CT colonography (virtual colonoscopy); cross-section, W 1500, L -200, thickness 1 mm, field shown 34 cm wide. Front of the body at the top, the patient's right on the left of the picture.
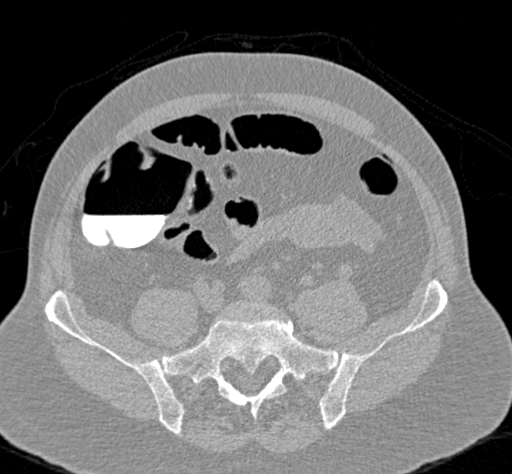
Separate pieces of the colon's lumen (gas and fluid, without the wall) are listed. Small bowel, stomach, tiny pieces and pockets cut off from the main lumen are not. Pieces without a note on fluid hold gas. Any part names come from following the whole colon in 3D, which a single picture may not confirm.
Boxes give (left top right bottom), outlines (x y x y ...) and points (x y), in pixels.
The fluid lies against the posterior wall of the bowel, so the patient is supine.
Height: about 3 cm below the iliac crests. Colon lumen: 4 pieces.
1. Colon, on the patient's right: (84 142 191 247); 4.8 cm wide; fluid fills about 30%, contrast-tagged, about 1090 HU, up to 23 mm deep, fluid at (84 213 165 247).
2. Colon, on the patient's right: (194 172 210 210); 1.0 cm wide.
3. Colon, near the midline: (232 114 321 153); 2.1 cm wide.
4. Colon, on the patient's left: (360 158 396 193); 1.9 cm wide.
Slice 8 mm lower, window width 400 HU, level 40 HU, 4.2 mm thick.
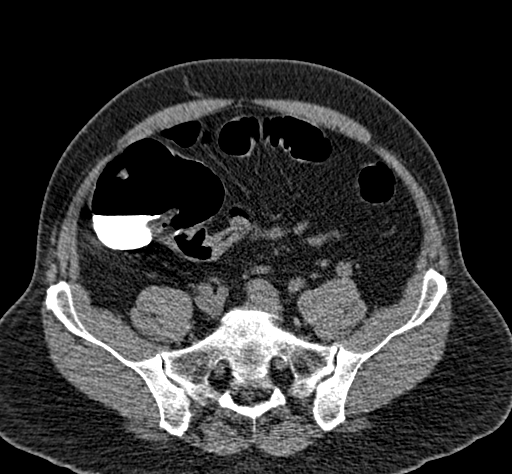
5 separate pieces of colon lumen.
1. Colon, on the patient's right: outline (143 140 157 142 181 165 189 161 207 169 220 183 222 197 213 213 183 227 172 223 181 211 174 201 143 224 141 246 113 248 99 238 94 226 93 203 98 181 114 162 110 182 131 178 134 174 126 151); 3.6 cm wide; about 20% fluid, tagged bright, near 1110 HU, up to 24 mm deep, fluid at (94 213 158 249).
2. Colon, near the midline: outline (244 119 250 123 252 121 256 123 257 135 251 127 247 126 245 132 248 146 244 152 235 153 221 145 219 141 220 136 225 126 231 123 240 123 244 125); 1.7 cm wide.
3. Colon, on the patient's left: outline (285 118 305 123 320 133 312 151 304 158 293 155 293 147 289 142 285 146 285 135 283 132 280 131 278 133 276 143 272 142 271 127 273 121 280 119 282 122); 1.8 cm wide.
4. Colon, on the patient's left: (314 142 328 158); 0.5 cm wide.
5. Colon, on the patient's left: (360 168 391 200); 1.7 cm wide.
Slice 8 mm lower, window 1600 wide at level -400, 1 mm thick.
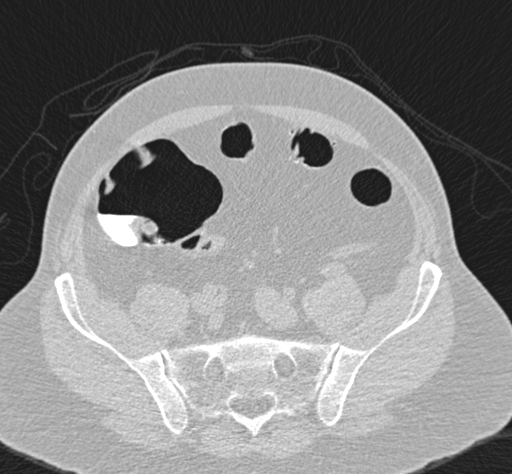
The open lumen of the colon shows in 4 places.
1. Colon, on the patient's right: outline (160 139 172 142 189 161 217 179 220 202 199 226 173 241 158 234 155 221 137 214 129 224 129 244 119 244 105 231 99 218 101 182 104 180 103 194 108 195 116 185 110 172 117 163 133 151 140 162 138 167 146 167 156 155 145 145); 4.6 cm wide; 10% of it is fluid, contrast-tagged, about 990 HU, up to 22 mm deep, fluid at (99 212 136 245).
2. Colon, near the midline: (221 124 252 156); 1.9 cm wide.
3. Colon, on the patient's left: (292 129 331 165); 1.9 cm wide.
4. Colon, on the patient's left: (351 169 390 205); 2.3 cm wide.